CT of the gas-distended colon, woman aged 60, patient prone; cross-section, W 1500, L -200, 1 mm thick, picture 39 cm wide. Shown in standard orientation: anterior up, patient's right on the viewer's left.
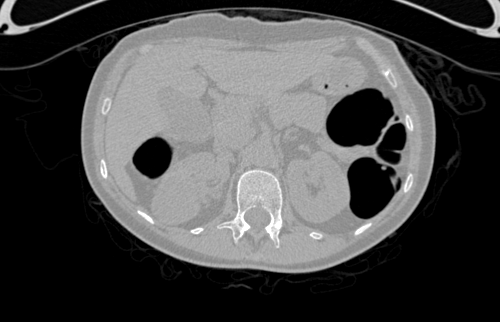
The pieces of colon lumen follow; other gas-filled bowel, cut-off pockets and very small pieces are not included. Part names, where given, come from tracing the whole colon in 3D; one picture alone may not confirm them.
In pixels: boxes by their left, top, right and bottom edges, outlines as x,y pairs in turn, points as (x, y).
Height: about 12 cm above the iliac crests. Colon lumen: 4 pieces.
Hepatic flexure, on the patient's right, at (l=133, t=138, r=171, b=177): 2.6 cm wide, filled with gas. Transverse colon near the left colic (splenic) flexure, on the patient's left, at (l=327, t=89, r=392, b=145): 3.9 cm wide, gas-filled, no fluid. Descending colon near the left colic (splenic) flexure, on the patient's left, at (l=348, t=158, r=394, b=218): 3.2 cm wide, filled with gas. Left colic (splenic) flexure, on the patient's left, at outline (399,123,404,128,405,139,401,149,391,150,392,152,399,154,398,160,396,162,391,162,380,156,377,148,389,128): 1.6 cm wide, gas-filled, no fluid.